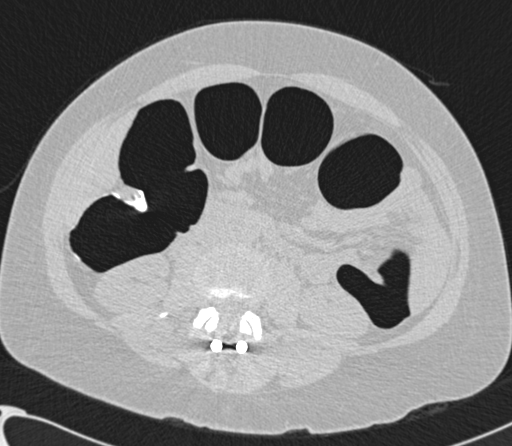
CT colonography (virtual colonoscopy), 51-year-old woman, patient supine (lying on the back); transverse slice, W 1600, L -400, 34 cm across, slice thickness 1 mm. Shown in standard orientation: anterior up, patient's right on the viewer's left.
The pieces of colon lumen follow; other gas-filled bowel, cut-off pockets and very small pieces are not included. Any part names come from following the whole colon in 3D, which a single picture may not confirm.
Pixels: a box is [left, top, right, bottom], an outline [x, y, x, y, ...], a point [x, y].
Height: about 6 cm above the top of the iliac crests. 5 separate pieces of colon lumen.
Colon, on the patient's right, at outline [164, 100, 178, 102, 186, 114, 194, 158, 183, 170, 200, 170, 204, 174, 207, 185, 203, 207, 196, 221, 183, 232, 176, 230, 163, 249, 97, 271, 73, 250, 71, 232, 91, 205, 110, 195, 138, 213, 148, 210, 144, 191, 125, 183, 121, 176, 120, 152, 138, 112]: 4.5 cm wide, gas, with bright residue at its wall. Colon, near the midline, at [195, 83, 260, 159]: 4.2 cm wide, gas-filled, no fluid. Colon, on the patient's left, at [262, 87, 332, 165]: 4.6 cm wide, filled with gas. Colon, on the patient's left, at [318, 135, 401, 208]: 4.5 cm wide, gas only. Colon, on the patient's left, at outline [398, 252, 403, 253, 408, 260, 406, 304, 409, 313, 396, 324, 381, 327, 373, 322, 359, 300, 341, 285, 337, 272, 343, 265, 349, 265, 375, 284, 384, 286, 385, 280, 379, 269]: 2.6 cm wide, no fluid.